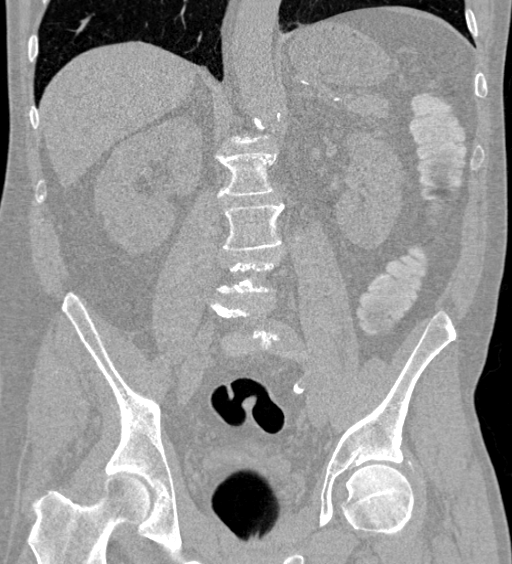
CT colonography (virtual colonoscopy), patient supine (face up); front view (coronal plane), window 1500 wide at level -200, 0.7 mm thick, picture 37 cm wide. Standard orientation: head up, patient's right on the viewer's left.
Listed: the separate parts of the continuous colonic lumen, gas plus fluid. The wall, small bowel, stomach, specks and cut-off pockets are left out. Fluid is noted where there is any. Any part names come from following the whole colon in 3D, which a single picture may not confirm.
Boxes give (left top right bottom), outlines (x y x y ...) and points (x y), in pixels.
Colon lumen: 4 pieces.
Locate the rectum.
Near the midline, (212 472 273 537), 3.8 cm wide.
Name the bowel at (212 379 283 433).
Sigmoid colon, 1.8 cm wide.
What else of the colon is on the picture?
Descending colon near the sigmoid colon, on the patient's left, outline (415 253 422 257 424 264 424 276 419 281 420 288 415 292 415 299 401 314 393 312 382 316 396 319 389 329 363 328 357 312 363 295 368 293 374 280 388 273 390 263 402 264 405 262 403 257 414 258), 2.9 cm wide, filled with fluid, about 160 HU.
Descending colon, on the patient's left, (410 97 465 198), 3.0 cm wide, fluid-filled, almost no gas, about 180 HU.